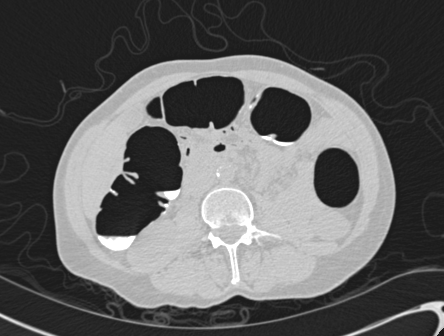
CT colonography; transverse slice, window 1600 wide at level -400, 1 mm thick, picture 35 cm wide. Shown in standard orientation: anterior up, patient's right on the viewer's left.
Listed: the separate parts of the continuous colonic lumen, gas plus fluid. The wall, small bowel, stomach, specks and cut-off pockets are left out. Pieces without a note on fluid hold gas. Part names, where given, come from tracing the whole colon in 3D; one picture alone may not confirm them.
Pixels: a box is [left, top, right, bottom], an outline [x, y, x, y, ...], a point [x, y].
The fluid lies against the back wall of the bowel, so the patient is supine.
Level: about 6 cm above the iliac crests. 5 separate pieces of colon lumen.
1. Hepatic flexure, on the patient's right: outline [146, 126, 163, 128, 175, 138, 179, 151, 177, 165, 181, 169, 180, 191, 169, 198, 162, 190, 156, 190, 154, 193, 167, 201, 157, 201, 164, 209, 134, 234, 128, 247, 111, 249, 98, 238, 97, 216, 105, 196, 118, 195, 112, 188, 118, 176, 132, 185, 136, 183, 128, 175, 139, 178, 136, 171, 124, 170, 124, 163, 130, 160, 129, 156, 124, 157, 129, 138]; 3.8 cm wide; fluid fills about 10%, contrast-tagged, about 930 HU, up to 13 mm deep, fluid at [163, 188, 180, 198] and [98, 234, 135, 250].
2. Transverse colon, on the patient's right: [147, 97, 161, 117]; 1.0 cm wide.
3. Transverse colon, near the midline: [163, 76, 243, 128]; 3.5 cm wide.
4. Transverse colon, on the patient's left: [251, 88, 310, 145]; 4.0 cm wide; fluid fills about 5%, tagged (670 HU), fluid at [262, 133, 288, 145].
5. Descending colon, on the patient's left: [314, 148, 358, 206]; 3.4 cm wide.